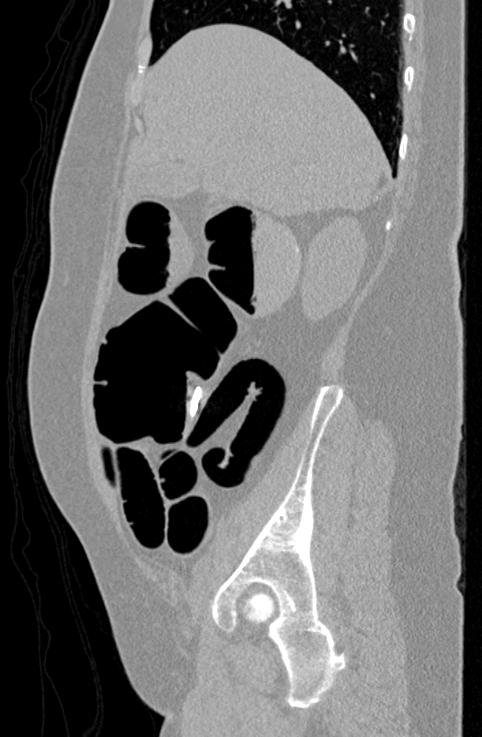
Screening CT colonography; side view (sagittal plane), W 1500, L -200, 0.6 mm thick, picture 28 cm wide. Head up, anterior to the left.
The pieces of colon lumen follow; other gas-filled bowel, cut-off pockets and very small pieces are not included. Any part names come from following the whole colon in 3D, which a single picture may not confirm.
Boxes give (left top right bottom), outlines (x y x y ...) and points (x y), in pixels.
The fluid lies against the posterior wall of the bowel, so the patient is supine (face up).
The plane lies 8 cm right of the midline. Colon lumen: 3 pieces.
| Part | Place | Width | Content |
| --- | --- | --- | --- |
| cecum near the ascending colon | outline (196 277 202 278 225 304 234 319 235 333 223 351 216 349 218 359 210 376 204 378 193 370 185 371 185 380 191 379 199 392 199 402 178 440 159 443 146 434 116 443 100 432 96 419 94 385 108 384 105 378 94 378 100 347 108 342 109 330 118 328 154 302 169 307 198 330 169 297 189 278) | 4.9 cm | a little fluid, tagged (700 HU), up to 9 mm deep, fluid at (184 379 199 426) |
| transverse colon | (118 202 190 294) | 2.7 cm | about 25% fluid, not tagged, about 30 HU, up to 15 mm deep, fluid at (166 214 190 286) |
| ascending colon | (205 206 301 320) | 4.4 cm | about 55% fluid, not tagged, about 70 HU, up to 30 mm deep, fluid at (250 210 301 320) |